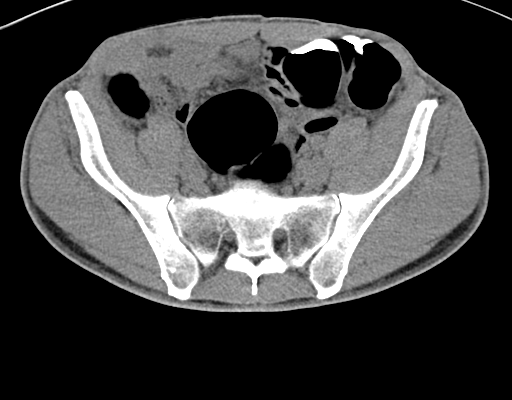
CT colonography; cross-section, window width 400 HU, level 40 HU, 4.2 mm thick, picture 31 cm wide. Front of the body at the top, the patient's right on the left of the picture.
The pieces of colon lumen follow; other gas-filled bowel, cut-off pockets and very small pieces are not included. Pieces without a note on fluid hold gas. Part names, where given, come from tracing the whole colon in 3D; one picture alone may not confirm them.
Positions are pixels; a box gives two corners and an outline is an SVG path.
Position: prone, as the fluid layers on the front side.
The slice lies about 6 cm below the iliac crests. The open lumen of the colon shows in 6 places.
1. Cecum, on the patient's right: outline M115 69H120L126 72L127 76L133 81L136 90L140 92L144 98L145 108L139 113H134L123 108L115 97V82L109 83L107 81V75Z; 1.4 cm wide; about 20% fluid, not tagged, about 40 HU, up to 9 mm deep, fluid at x1=107 y1=69 x2=128 y2=83.
2. Sigmoid colon, near the midline: x1=188 y1=91 x2=275 y2=169; 4.1 cm wide.
3. Sigmoid colon near the rectum, near the midline: x1=253 y1=149 x2=286 y2=174; 1.4 cm wide.
4. Sigmoid colon, on the patient's left: x1=284 y1=40 x2=339 y2=92; 2.9 cm wide; about 15% fluid, tagged bright, near 1210 HU, up to 9 mm deep, fluid at x1=293 y1=40 x2=336 y2=54.
5. Sigmoid colon, on the patient's left: x1=341 y1=38 x2=355 y2=61; 0.7 cm wide; gas, with bright residue at its wall.
6. Sigmoid colon, on the patient's left: outline M365 42L375 44L387 52L399 69L398 76L389 86L385 100L379 105L370 107L357 104L349 90L361 63L359 57L364 56V46L367 44Z; 2.3 cm wide; gas, with bright residue at its wall.
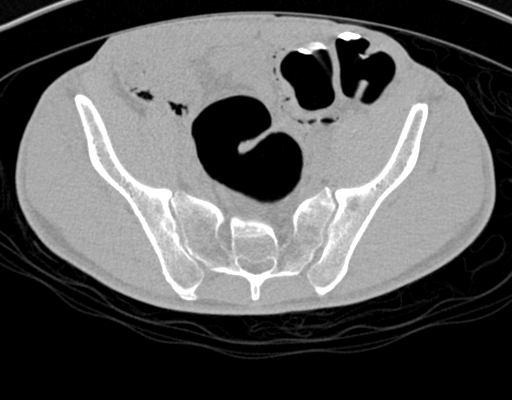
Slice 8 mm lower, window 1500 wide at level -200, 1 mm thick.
The open lumen of the colon shows in 3 places.
1. Sigmoid colon near the rectum, near the midline: x1=192 y1=96 x2=301 y2=200; 3.4 cm wide.
2. Sigmoid colon, on the patient's left: x1=281 y1=44 x2=333 y2=109; 2.3 cm wide; 5% of it is fluid, tagged (850 HU), fluid at x1=297 y1=44 x2=324 y2=54.
3. Sigmoid colon, on the patient's left: outline M342 33L357 34L360 39L368 42L363 53H357L360 59L364 60L382 52L393 62L394 71L391 79L370 102L362 100L369 85L365 78L357 81L352 96L346 95L343 91L336 46V40Z; 1.9 cm wide; about 5% fluid, tagged (1870 HU), up to 6 mm deep, fluid at x1=339 y1=33 x2=359 y2=41.
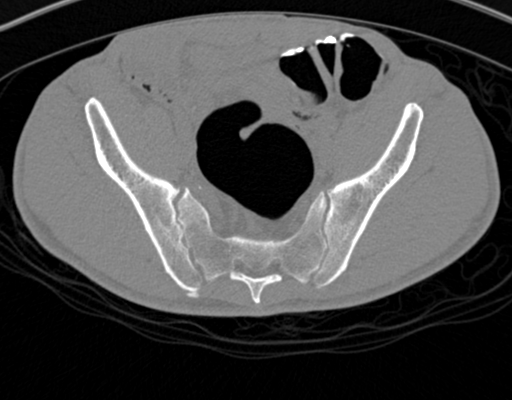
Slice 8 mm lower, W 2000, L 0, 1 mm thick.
The open lumen of the colon shows in 4 places.
1. Sigmoid colon near the rectum, near the midline: x1=197 y1=101 x2=312 y2=217; 4.8 cm wide.
2. Sigmoid colon, on the patient's left: outline M296 48H300L302 50L301 53L306 51L310 57L326 92L323 100L315 92L300 87L281 69L280 59L283 57L282 54Z; 1.8 cm wide; fluid fills about 10%, tagged (1220 HU), up to 6 mm deep, fluid at x1=282 y1=48 x2=302 y2=56.
3. Sigmoid colon, on the patient's left: outline M328 37H332L335 39V42L333 44L334 55L332 73L330 72L324 62L318 48V41Z; 1.0 cm wide; fluid fills about 25%, tagged (1820 HU), up to 4 mm deep, fluid at x1=318 y1=37 x2=335 y2=43.
4. Sigmoid colon, on the patient's left: x1=341 y1=33 x2=380 y2=99; 2.2 cm wide; almost all gas.